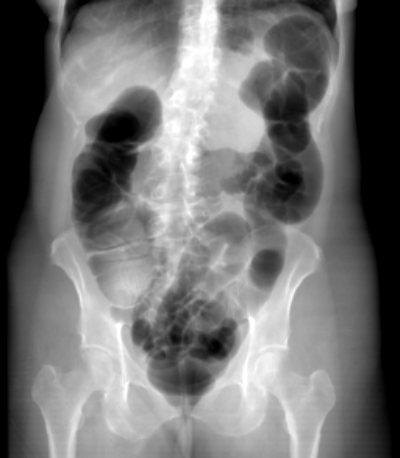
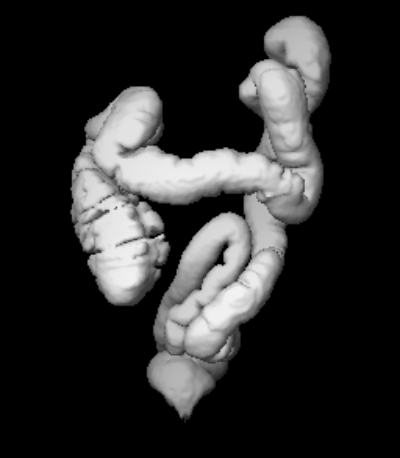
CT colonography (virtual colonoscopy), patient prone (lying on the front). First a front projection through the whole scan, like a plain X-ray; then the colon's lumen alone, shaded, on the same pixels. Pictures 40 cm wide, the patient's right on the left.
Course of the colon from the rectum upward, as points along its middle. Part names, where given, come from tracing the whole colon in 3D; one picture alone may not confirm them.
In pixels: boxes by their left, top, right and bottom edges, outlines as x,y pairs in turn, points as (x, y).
Rectum: (183, 412) to (175, 380) to (199, 365) to (201, 351).
Rectosigmoid region: (201, 351) to (174, 327) to (174, 300).
Sigmoid colon: (174, 300) to (189, 279) to (204, 249) to (235, 234) to (231, 271) to (204, 298) to (177, 321) to (173, 339) to (191, 316) to (207, 315) to (223, 344) to (229, 339) to (201, 346) to (210, 327) to (240, 303) to (255, 290).
Junction of the sigmoid and descending colon: (255, 290) to (270, 264) to (267, 235) to (265, 221).
Descending colon: (265, 221) to (270, 190) to (277, 167) to (279, 146) to (299, 129) to (282, 127) to (299, 95) to (299, 62) to (292, 54).
Splenic flexure: (292, 54) to (299, 36) to (313, 70) to (313, 79).
Transverse colon: (313, 79) to (290, 105) to (263, 92) to (266, 76) to (287, 105) to (292, 142) to (304, 177) to (294, 207) to (271, 182) to (235, 171) to (198, 181) to (160, 185) to (124, 167) to (120, 135) to (141, 114) to (141, 114).
Hepatic flexure: (141, 114) to (118, 126) to (112, 143).
Ascending colon: (112, 143) to (103, 176) to (93, 189) to (106, 221).
Upper cecum or lowest ascending colon: (106, 221) to (133, 241).
Cecum: (133, 241) to (134, 271).
Length along the centre, lowest rectum to cecum: 209 cm. It holds 2,330 mL of gas and 190 mL of fluid. The largest share of the fluid, 90 mL, is in the transverse colon. Widest in the ascending colon, 4.3 cm. The splenic flexure is 19 cm and the hepatic flexure 10 cm above the iliac crests.